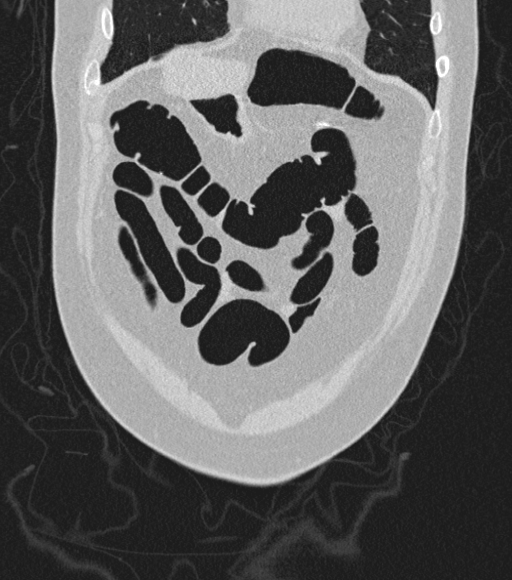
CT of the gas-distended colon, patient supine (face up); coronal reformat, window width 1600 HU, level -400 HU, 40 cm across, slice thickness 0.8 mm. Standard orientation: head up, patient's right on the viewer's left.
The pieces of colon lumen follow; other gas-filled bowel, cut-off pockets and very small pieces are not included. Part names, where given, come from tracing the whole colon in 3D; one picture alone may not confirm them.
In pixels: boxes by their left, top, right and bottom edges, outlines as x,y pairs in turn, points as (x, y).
The open lumen of the colon shows in 7 places.
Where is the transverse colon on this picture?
Transverse colon running into the right colic (hepatic) flexure, on the patient's right, outline (140,100,148,103,147,110,155,105,164,108,167,111,165,117,178,119,192,140,200,161,182,177,175,179,162,170,149,168,138,160,141,157,138,151,131,157,118,150,114,134,120,126,116,120,111,125,111,117), 3.9 cm wide, gas-filled, no fluid; on the patient's right, outline (201,166,209,175,209,178,207,182,197,192,194,194,190,194,182,188,182,184), 1.3 cm wide, gas-filled, no fluid; on the patient's right, outline (212,183,216,183,220,188,224,189,228,195,228,200,223,207,214,215,209,214,198,202,199,197), 1.9 cm wide, gas-filled, no fluid; on the patient's left, outline (322,129,344,134,354,162,352,189,332,204,326,204,326,198,321,197,320,206,301,212,303,218,298,228,280,236,272,246,247,244,227,233,223,221,233,200,235,205,243,202,247,213,253,215,256,206,251,198,276,169,295,160,302,163,303,156,309,156,318,166,322,164,321,159,330,152,314,151,311,143,313,135), 4.0 cm wide, filled with gas; on the patient's left, (l=248, t=48, r=354, b=108), 4.2 cm wide, no fluid; on the patient's left, outline (359,86,372,95,373,102,377,100,378,101,378,109,382,110,379,116,375,115,370,118,366,118,365,116,354,116,345,111,348,103,351,100,357,87), 1.9 cm wide, gas-filled, no fluid.
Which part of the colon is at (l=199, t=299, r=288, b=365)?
Sigmoid colon, 3.6 cm wide, no fluid.